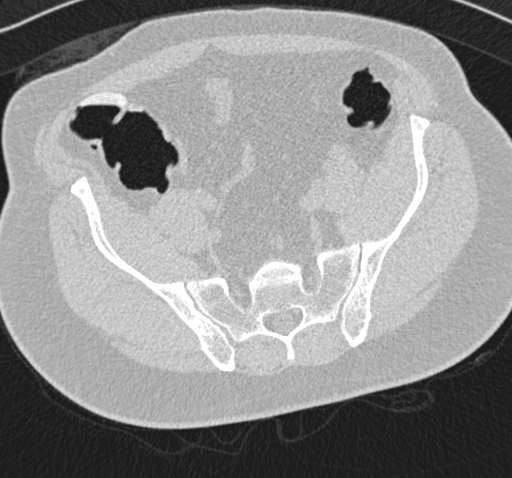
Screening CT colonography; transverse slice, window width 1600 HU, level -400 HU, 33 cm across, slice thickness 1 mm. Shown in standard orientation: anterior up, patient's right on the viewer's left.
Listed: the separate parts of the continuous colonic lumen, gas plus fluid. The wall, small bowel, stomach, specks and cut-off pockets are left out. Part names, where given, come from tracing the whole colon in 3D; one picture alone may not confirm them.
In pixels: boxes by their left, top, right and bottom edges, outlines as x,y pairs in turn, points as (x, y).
Patient prone (face down): fluid settles along the front wall.
Level: about 6 cm below the top of the iliac crests. 2 separate pieces of colon lumen.
Cecum, on the patient's right, at outline (95,93,121,95,112,125,127,112,137,113,140,109,173,147,177,159,165,166,167,184,162,192,151,185,127,187,119,173,121,162,117,160,111,166,107,161,103,137,86,138,71,127,81,100): 3.2 cm wide, 10% of it is fluid, tagged bright, near 260 HU, up to 10 mm deep, fluid at (l=78, t=93, r=121, b=108). Junction of the sigmoid and descending colon, on the patient's left, at (l=343, t=69, r=389, b=126): 2.3 cm wide, filled with gas.